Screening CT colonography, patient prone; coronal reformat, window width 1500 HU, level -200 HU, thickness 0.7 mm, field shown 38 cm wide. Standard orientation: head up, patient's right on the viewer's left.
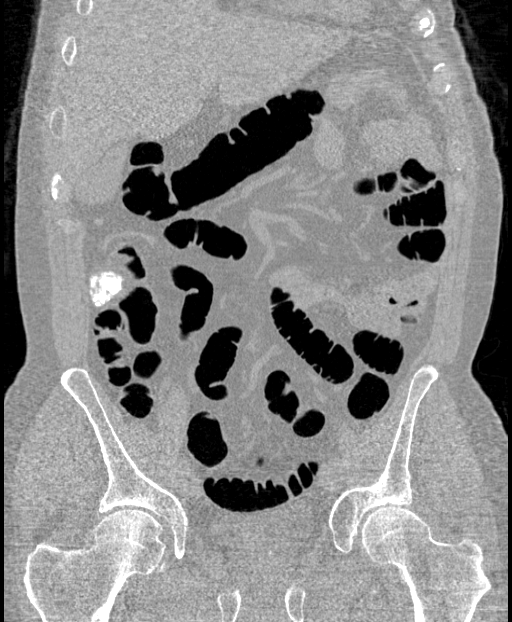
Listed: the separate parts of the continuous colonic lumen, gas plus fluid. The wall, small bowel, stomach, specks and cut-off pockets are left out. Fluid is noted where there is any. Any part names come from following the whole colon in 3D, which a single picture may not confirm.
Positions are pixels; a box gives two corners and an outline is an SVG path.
8 separate pieces of colon lumen.
| Part | Side | Place | Width | Content |
| --- | --- | --- | --- | --- |
| cecum | on the patient's right | x1=89 y1=271 x2=123 y2=305 | 2.1 cm | filled with fluid, contrast-tagged, about 840 HU |
| transverse colon | across the midline | outline M298 91L318 93L323 104L318 112L307 113L311 131L275 160L223 193L178 209L167 217L152 219L148 216L150 209L137 214L125 205L123 197L131 190L128 185L123 188V184L134 170L150 167L155 177L163 175L167 201L177 206L173 172L197 160L219 134L234 144L232 129L237 128L244 136L248 134L239 124L245 116L260 108L270 114L269 100L282 95L290 99Z | 3.4 cm | gas |
| transverse colon | on the patient's right | x1=131 y1=142 x2=162 y2=164 | 1.6 cm | gas |
| sigmoid colon | on the patient's right | x1=188 y1=413 x2=226 y2=465 | 2.5 cm | gas |
| sigmoid colon | near the midline | x1=204 y1=479 x2=287 y2=510 | 2.1 cm | gas |
| sigmoid colon | on the patient's left | x1=289 y1=475 x2=301 y2=495 | 0.7 cm | gas |
| sigmoid colon | on the patient's left | outline M310 462H313L316 465V470L314 473L311 470L310 471L311 481L309 485L304 486L298 469L303 464L310 471Z | 0.8 cm | gas |
| junction of the sigmoid and descending colon | on the patient's left | x1=348 y1=373 x2=388 y2=417 | 2.4 cm | gas |